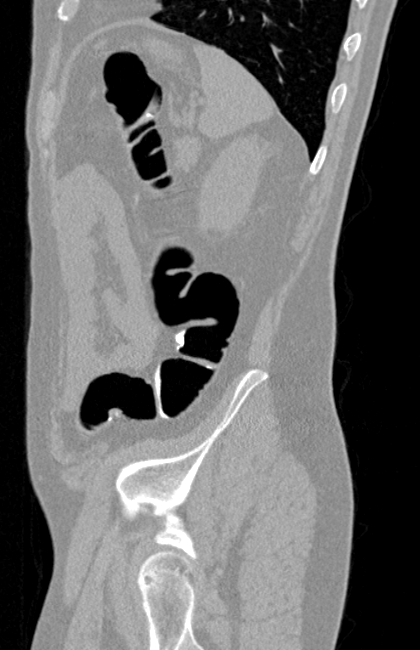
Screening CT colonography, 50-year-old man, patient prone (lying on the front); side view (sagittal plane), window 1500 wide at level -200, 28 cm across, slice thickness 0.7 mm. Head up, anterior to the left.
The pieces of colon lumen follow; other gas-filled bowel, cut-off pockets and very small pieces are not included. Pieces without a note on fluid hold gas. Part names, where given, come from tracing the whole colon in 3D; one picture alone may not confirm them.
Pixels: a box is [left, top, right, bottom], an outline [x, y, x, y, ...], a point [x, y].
The plane lies 9 cm left of the midline. Colon lumen: 6 pieces.
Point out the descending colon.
[130, 121, 153, 140], 0.4 cm wide; outline [152, 130, 156, 131, 160, 144, 153, 147, 148, 152, 147, 156, 153, 156, 162, 151, 165, 170, 152, 178, 144, 179, 139, 173, 132, 151, 143, 137], 1.4 cm wide; outline [175, 248, 184, 250, 191, 259, 187, 266, 164, 271, 167, 276, 189, 273, 178, 292, 179, 299, 185, 297, 203, 273, 226, 278, 234, 289, 237, 315, 218, 361, 183, 353, 176, 349, 175, 338, 182, 330, 216, 326, 215, 317, 168, 325, 159, 315, 152, 279, 161, 255], 2.8 cm wide, a little fluid, tagged (1430 HU), up to 8 mm deep, fluid at [175, 330, 186, 349].
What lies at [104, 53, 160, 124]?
Splenic flexure, 2.9 cm wide.
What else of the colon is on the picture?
Sigmoid colon near the descending colon, [81, 373, 155, 428], 2.3 cm wide.
Sigmoid-descending junction, outline [179, 358, 210, 369, 212, 373, 183, 410, 169, 416, 163, 410, 162, 400, 156, 396, 155, 373, 163, 362], 2.9 cm wide, about 10% fluid, tagged (610 HU), up to 5 mm deep, fluid at [155, 366, 161, 398].